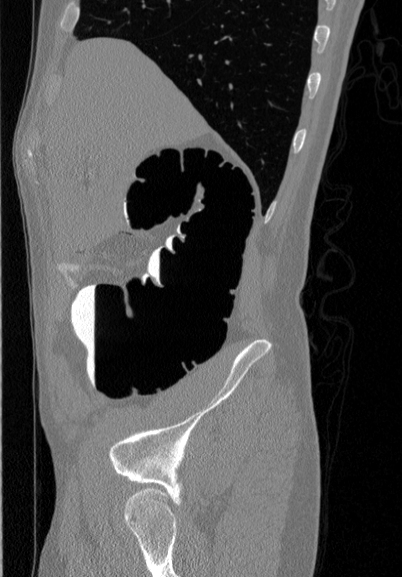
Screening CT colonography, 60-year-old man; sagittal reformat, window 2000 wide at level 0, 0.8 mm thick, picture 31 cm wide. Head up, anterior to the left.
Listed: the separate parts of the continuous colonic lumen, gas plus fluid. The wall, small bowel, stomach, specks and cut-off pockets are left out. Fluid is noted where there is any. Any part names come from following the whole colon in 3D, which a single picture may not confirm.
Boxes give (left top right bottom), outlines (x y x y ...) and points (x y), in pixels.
The fluid lies against the front wall of the bowel, so the patient is prone.
The plane lies 10 cm right of the midline. The open lumen of the colon shows in one place.
| Part | Place | Width | Content |
| --- | --- | --- | --- |
| stretch from the hepatic flexure to the cecum | outline (167 149 178 152 181 172 187 149 203 150 204 158 217 153 219 168 225 163 239 168 251 188 252 220 237 284 228 289 234 297 229 316 221 319 226 331 218 350 202 362 191 360 190 369 181 361 185 373 155 393 141 394 132 385 128 395 114 398 91 383 88 351 71 320 73 302 84 287 118 286 125 315 132 319 126 285 133 279 146 284 142 277 156 249 176 253 166 246 171 235 185 242 176 229 205 207 200 180 185 213 169 214 148 229 133 228 128 213 132 184 146 180 137 176 137 167) | 6.8 cm | 10% of it is fluid, tagged (1010 HU), up to 21 mm deep, fluid at (176 224 186 238), (166 235 175 249), (142 247 162 284) and (71 285 97 387) |